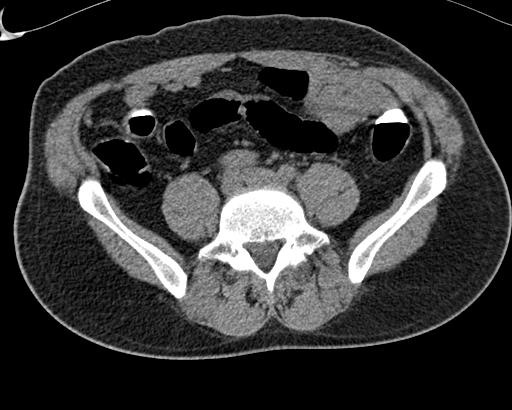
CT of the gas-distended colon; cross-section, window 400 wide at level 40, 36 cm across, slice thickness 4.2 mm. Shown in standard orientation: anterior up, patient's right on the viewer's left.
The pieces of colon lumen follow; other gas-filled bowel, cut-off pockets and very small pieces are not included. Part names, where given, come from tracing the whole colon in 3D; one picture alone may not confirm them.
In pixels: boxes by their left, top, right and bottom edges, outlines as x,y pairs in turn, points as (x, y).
Patient prone (lying on the front): fluid settles along the front wall.
Height: about 2 cm below the iliac crests. 2 separate pieces of colon lumen.
1. Cecum, on the patient's right: outline (112,142,132,146,140,157,143,165,139,167,131,177,126,176,105,162,96,152,101,145); 1.9 cm wide; no fluid.
2. Junction of the sigmoid and descending colon, on the patient's left: (l=374, t=110, r=406, b=158); 2.2 cm wide; fluid fills about 25%, tagged bright, near 1270 HU, up to 11 mm deep, fluid at (l=376, t=110, r=405, b=125).